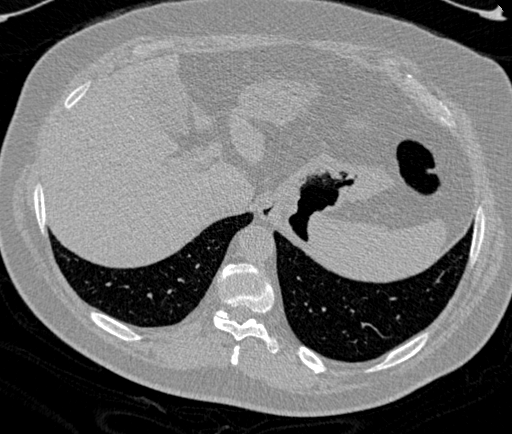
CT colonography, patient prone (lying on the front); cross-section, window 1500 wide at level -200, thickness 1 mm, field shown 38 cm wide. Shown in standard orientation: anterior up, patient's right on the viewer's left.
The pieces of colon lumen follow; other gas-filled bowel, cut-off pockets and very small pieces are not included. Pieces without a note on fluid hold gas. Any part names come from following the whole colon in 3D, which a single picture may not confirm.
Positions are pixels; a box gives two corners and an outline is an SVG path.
Height: about 20 cm above the iliac crests. The open lumen of the colon shows in one place.
1. Left colic (splenic) flexure, on the patient's left: x1=397 y1=141 x2=438 y2=193; 2.2 cm wide.